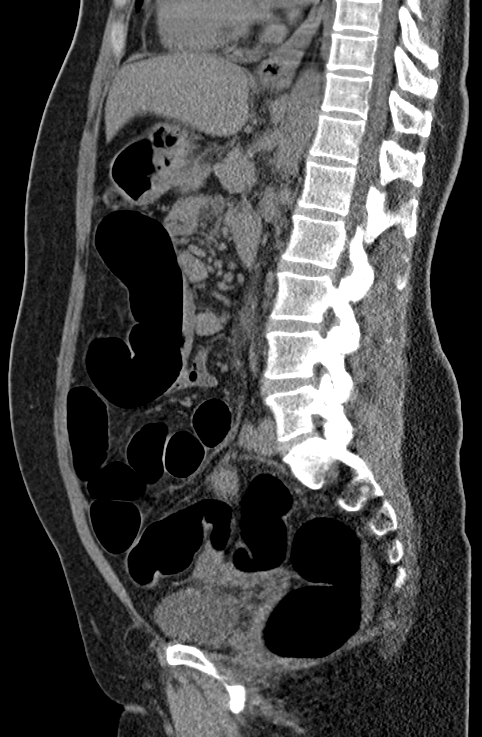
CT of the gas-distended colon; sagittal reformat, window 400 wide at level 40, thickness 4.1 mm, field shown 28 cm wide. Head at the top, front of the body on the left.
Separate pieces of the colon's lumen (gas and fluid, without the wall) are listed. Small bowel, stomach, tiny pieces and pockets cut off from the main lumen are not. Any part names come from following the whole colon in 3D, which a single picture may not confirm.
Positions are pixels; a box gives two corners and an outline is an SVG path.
Patient supine (lying on the back): fluid settles along the posterior wall.
The plane lies 1 cm left of the midline. The open lumen of the colon shows in 6 places.
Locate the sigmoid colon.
x1=92 y1=501 x2=138 y2=552, 2.4 cm wide, gas-filled, no fluid; outline M207 502L229 509L223 544L217 545L214 541L216 523L208 518L204 508L197 519L200 538L196 540L197 546L188 563L177 571L168 572L157 565L147 580L136 579L129 558L148 528Z, 2.8 cm wide, filled with gas; x1=237 y1=551 x2=249 y2=568, 0.6 cm wide, no fluid; x1=243 y1=476 x2=289 y2=567, 2.3 cm wide, almost all gas.
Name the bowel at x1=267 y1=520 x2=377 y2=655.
Rectum near the sigmoid colon, 3.9 cm wide, 10% of it is fluid, untagged (0 HU), up to 12 mm deep, fluid at x1=357 y1=549 x2=377 y2=627.
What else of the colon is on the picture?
Transverse colon, outline M122 212L137 213L160 225L168 237L180 284L191 291L194 306L204 318L202 327L192 334L184 374L176 387L172 391L165 388L147 402L133 406L109 399L95 383L88 362L92 349L108 338L125 345L132 366L137 355L130 336L141 321L133 312L131 289L107 264L96 241L102 222Z, 3.8 cm wide, 10% of it is fluid, not tagged, about 40 HU, fluid at outline M183 284L191 291L194 306L204 318V324L192 334L185 356L183 377L172 391H168V386L181 368L178 347L181 328V285Z.